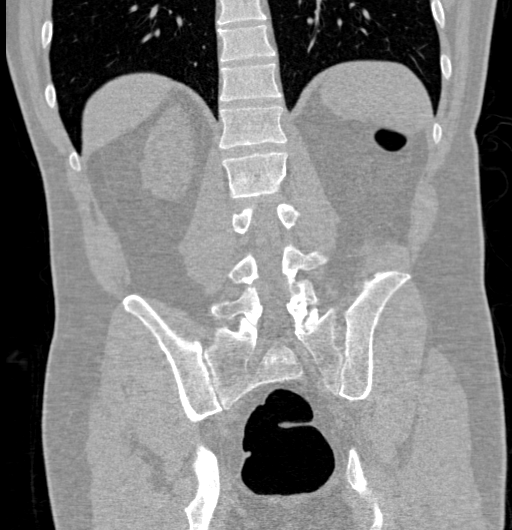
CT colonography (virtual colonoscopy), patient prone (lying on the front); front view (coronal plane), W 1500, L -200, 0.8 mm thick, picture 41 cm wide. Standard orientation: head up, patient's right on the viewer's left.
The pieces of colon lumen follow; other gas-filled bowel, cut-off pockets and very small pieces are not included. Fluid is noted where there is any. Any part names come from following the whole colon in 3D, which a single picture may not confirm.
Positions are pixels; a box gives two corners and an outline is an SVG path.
2 separate pieces of colon lumen.
| Part | Side | Place | Width |
| --- | --- | --- | --- |
| rectum | near the midline | x1=242 y1=389 x2=333 y2=494 | 5.2 cm |
| descending colon | on the patient's left | x1=375 y1=130 x2=405 y2=150 | 1.5 cm |